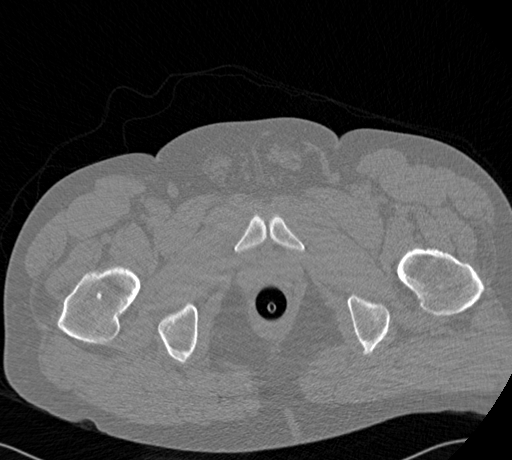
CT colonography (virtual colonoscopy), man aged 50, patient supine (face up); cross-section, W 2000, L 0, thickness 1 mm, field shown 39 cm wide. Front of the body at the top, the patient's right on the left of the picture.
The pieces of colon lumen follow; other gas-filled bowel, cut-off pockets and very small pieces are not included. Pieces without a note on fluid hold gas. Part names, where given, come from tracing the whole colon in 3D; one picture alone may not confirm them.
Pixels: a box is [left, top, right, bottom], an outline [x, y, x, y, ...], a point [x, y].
The slice lies about 21 cm below the iliac crests. One piece of colon lumen.
Rectum, near the midline, at [256, 289, 285, 318]: 2.2 cm wide.